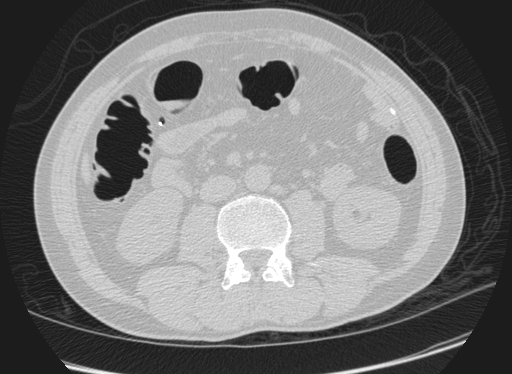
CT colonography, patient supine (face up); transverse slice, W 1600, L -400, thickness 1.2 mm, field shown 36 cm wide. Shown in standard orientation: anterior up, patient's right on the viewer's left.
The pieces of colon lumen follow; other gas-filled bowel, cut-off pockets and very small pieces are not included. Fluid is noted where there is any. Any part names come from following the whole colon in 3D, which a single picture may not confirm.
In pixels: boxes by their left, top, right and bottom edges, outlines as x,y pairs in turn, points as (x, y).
The slice lies about 5 cm above the iliac crests. The open lumen of the colon shows in 4 places.
| Part | Side | Place | Width |
| --- | --- | --- | --- |
| ascending colon near the right colic (hepatic) flexure | on the patient's right | outline (125,96,134,99,139,113,147,122,145,126,151,140,142,141,137,150,147,164,140,177,131,179,124,194,103,199,97,196,95,186,101,175,106,178,112,176,96,160,97,138,101,130,111,128,105,120,119,118,108,114,114,102,135,107,123,98) | 2.8 cm |
| transverse colon near the right colic (hepatic) flexure | on the patient's right | (l=154, t=61, r=201, b=100) | 2.6 cm |
| transverse colon | near the midline | (l=239, t=61, r=294, b=109) | 2.2 cm |
| descending colon | on the patient's left | (l=384, t=136, r=415, b=182) | 1.9 cm |
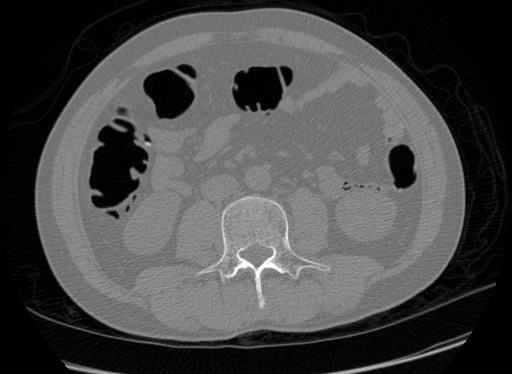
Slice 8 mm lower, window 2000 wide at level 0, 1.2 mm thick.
6 separate pieces of colon lumen.
| Part | Side | Place | Width |
| --- | --- | --- | --- |
| ascending colon | on the patient's right | outline (116,119,132,126,132,141,146,153,147,158,141,160,145,165,143,171,132,165,128,170,130,178,138,181,137,186,116,204,100,207,93,202,92,197,101,197,103,193,90,185,94,153,105,144,98,137,104,127,122,133,128,131) | 2.6 cm |
| transverse colon near the right colic (hepatic) flexure | on the patient's right | (l=144, t=70, r=193, b=117) | 2.6 cm |
| transverse colon near the right colic (hepatic) flexure | on the patient's right | (l=178, t=65, r=194, b=76) | 0.5 cm |
| transverse colon | near the midline | (l=233, t=67, r=281, b=110) | 2.4 cm |
| transverse colon | near the midline | (l=281, t=67, r=291, b=85) | 0.6 cm |
| descending colon | on the patient's left | (l=389, t=145, r=414, b=187) | 1.6 cm |
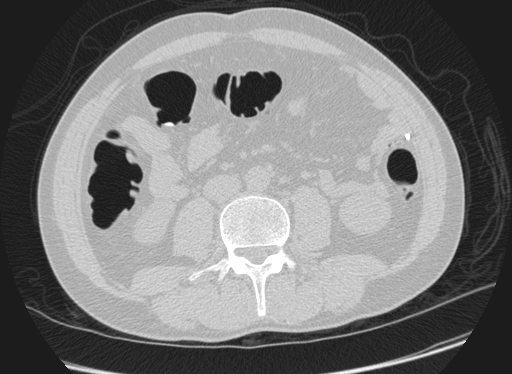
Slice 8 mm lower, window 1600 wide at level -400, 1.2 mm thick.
Colon lumen: 5 pieces.
| Part | Side | Place | Width |
| --- | --- | --- | --- |
| ascending colon | on the patient's right | outline (102,141,123,147,126,160,131,165,137,165,141,172,138,182,132,179,129,181,137,188,128,190,133,203,128,209,124,207,106,227,97,225,93,220,94,210,91,205,94,198,88,190,90,179,98,166,94,158,95,150) | 2.7 cm |
| transverse colon near the right colic (hepatic) flexure | on the patient's right | (l=146, t=72, r=195, b=124) | 2.9 cm |
| transverse colon | near the midline | (l=214, t=74, r=229, b=100) | 0.8 cm |
| transverse colon | near the midline | (l=230, t=72, r=280, b=116) | 2.2 cm |
| descending colon | on the patient's left | (l=388, t=150, r=416, b=183) | 1.9 cm |